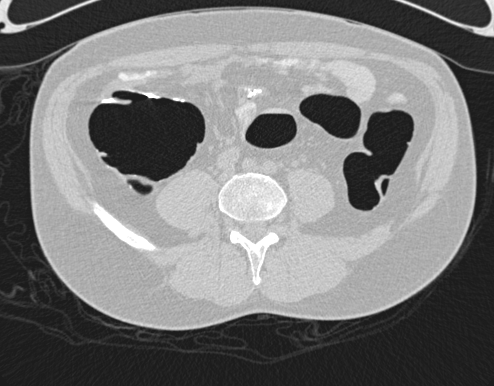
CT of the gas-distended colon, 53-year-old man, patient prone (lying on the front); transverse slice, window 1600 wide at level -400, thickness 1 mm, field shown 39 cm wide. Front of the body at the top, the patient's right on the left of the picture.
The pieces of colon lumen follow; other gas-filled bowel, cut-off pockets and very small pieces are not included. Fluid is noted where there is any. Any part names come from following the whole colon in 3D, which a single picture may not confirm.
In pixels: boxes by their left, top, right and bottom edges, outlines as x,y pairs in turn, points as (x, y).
The slice lies at the top of the iliac crests. Colon lumen: 5 pieces.
| Part | Side | Place | Width | Content |
| --- | --- | --- | --- | --- |
| ascending colon | on the patient's right | (l=89, t=91, r=204, b=180) | 6.1 cm | a little fluid, contrast-tagged, about 1260 HU, up to 5 mm deep, fluid at (l=146, t=91, r=157, b=97) |
| ascending colon | on the patient's right | (l=129, t=181, r=150, b=192) | 0.6 cm | gas |
| sigmoid colon | near the midline | (l=246, t=110, r=295, b=147) | 2.6 cm | gas |
| sigmoid colon | on the patient's left | (l=300, t=94, r=359, b=137) | 3.0 cm | gas |
| descending colon near the sigmoid colon | on the patient's left | outline (391,111,401,111,410,116,410,139,405,142,406,148,393,172,382,173,374,179,377,203,370,209,357,208,349,200,345,159,352,153,373,154,364,144,370,117,374,113) | 3.2 cm | gas |